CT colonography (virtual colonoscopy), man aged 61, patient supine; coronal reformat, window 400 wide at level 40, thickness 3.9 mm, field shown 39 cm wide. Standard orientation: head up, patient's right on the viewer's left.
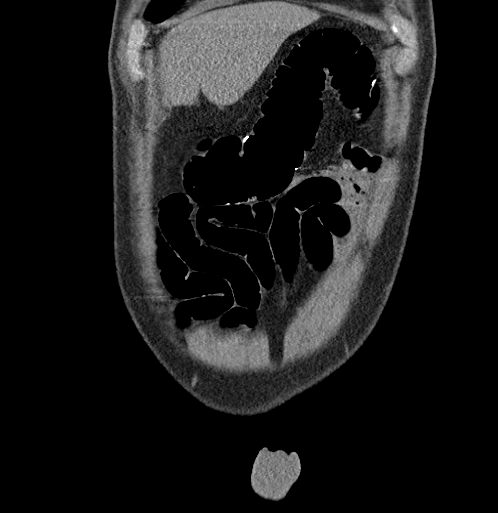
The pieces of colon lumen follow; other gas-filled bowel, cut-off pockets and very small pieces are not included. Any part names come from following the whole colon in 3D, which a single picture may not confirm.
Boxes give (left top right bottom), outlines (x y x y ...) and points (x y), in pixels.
One piece of colon lumen.
1. Transverse colon, across the midline: outline (328 31 354 37 354 56 361 47 369 52 366 104 348 104 344 87 335 87 335 74 322 66 323 87 316 97 321 114 283 188 262 199 253 192 240 201 197 202 190 175 185 184 187 167 230 137 239 140 235 155 244 160 245 144 258 136 255 126 268 116 263 106 277 72 294 69 285 61 302 41); 3.9 cm wide; gas-filled; some tagged residue lies along the wall.